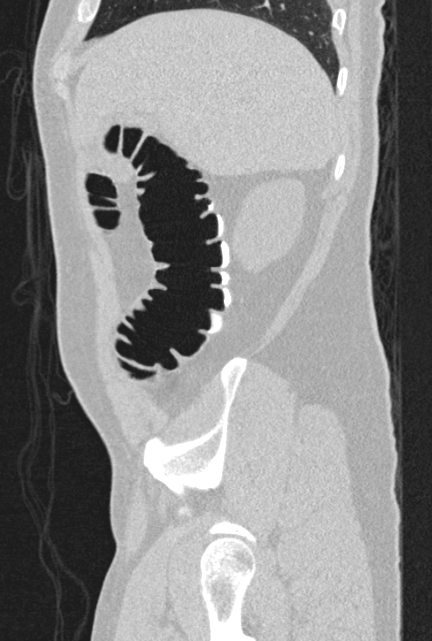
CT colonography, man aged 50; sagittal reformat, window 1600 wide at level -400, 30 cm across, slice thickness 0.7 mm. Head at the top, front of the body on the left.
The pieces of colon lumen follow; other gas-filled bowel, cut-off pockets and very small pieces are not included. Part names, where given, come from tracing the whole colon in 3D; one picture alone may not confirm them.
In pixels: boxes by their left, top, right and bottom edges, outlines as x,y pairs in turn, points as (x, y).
The fluid lies against the posterior wall of the bowel, so the patient is supine.
The plane lies 10 cm right of the midline. 6 separate pieces of colon lumen.
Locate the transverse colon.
Transverse colon running into the right colic (hepatic) flexure, (l=86, t=174, r=115, b=206), 1.5 cm wide, gas-filled, no fluid; (l=95, t=211, r=119, b=228), 1.2 cm wide, gas only.
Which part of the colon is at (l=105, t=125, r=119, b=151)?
Right colic (hepatic) flexure, 0.8 cm wide, no fluid.
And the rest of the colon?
Stretch from the ascending colon to the cecum, outline (147,137,197,171,195,181,207,188,193,198,209,203,198,217,219,215,223,222,222,234,204,243,224,242,228,249,225,267,209,267,228,275,226,284,209,284,229,293,227,307,207,308,220,316,221,327,198,328,209,337,190,355,170,347,173,368,139,363,116,348,118,341,132,344,118,328,122,323,135,330,126,318,146,309,142,300,152,301,149,290,168,288,156,274,171,265,155,259,139,214,138,197,146,189,137,183,156,173,139,175,144,162,133,165), 4.0 cm wide, fluid fills about 5%, tagged bright, near 420 HU, up to 10 mm deep, fluid at (l=216, t=216, r=223, b=236), (l=218, t=243, r=228, b=267), (l=219, t=272, r=228, b=284), (l=221, t=289, r=230, b=307) and (l=208, t=311, r=221, b=330).
Cecum, (l=122, t=361, r=153, b=378), 0.6 cm wide, no fluid.
Right colic (hepatic) flexure, (l=123, t=128, r=141, b=157), 1.1 cm wide, gas only.